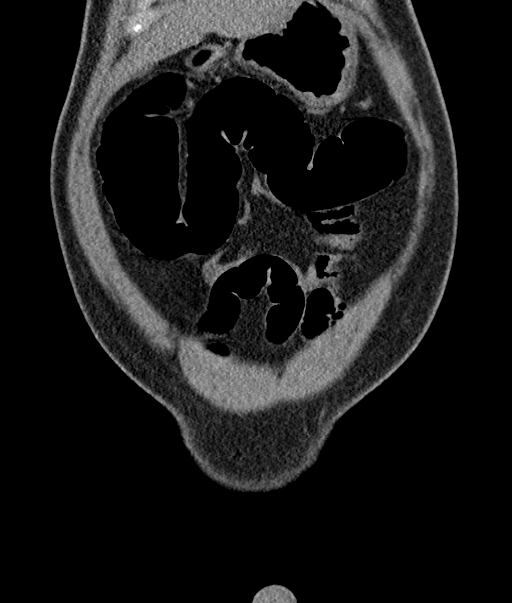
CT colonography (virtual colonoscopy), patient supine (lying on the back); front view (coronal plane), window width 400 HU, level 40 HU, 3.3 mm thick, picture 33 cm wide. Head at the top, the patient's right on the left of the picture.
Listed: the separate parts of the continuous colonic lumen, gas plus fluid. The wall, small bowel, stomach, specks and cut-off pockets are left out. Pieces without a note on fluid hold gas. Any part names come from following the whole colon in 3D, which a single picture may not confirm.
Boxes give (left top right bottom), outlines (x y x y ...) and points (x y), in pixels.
One piece of colon lumen.
1. Transverse colon near the right colic (hepatic) flexure, across the midline: outline (163 76 181 82 179 102 170 106 158 98 166 109 138 114 175 126 174 226 190 227 188 125 209 94 238 78 261 83 301 115 299 123 312 137 306 172 315 167 322 143 337 138 345 146 343 132 363 119 398 131 402 171 360 198 300 207 279 198 268 182 270 173 253 162 255 145 245 146 249 129 234 142 219 126 217 134 239 168 229 232 214 248 160 258 139 248 121 227 105 193 98 153 111 116); 4.9 cm wide.